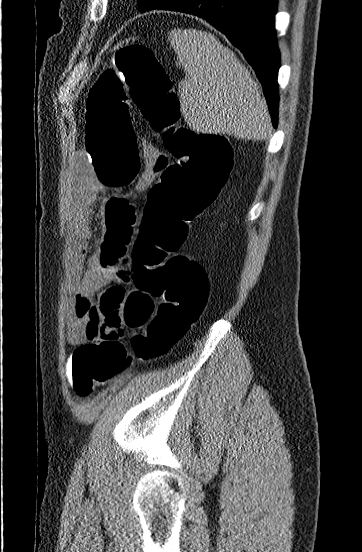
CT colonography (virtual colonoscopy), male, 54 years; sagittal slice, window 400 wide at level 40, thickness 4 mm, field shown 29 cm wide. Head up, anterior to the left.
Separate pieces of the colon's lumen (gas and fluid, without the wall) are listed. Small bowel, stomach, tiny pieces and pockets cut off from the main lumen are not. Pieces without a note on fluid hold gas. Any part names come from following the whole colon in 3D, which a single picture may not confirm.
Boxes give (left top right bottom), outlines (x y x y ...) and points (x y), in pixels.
The fluid lies against the anterior wall of the bowel, so the patient is prone.
The plane lies 12 cm left of the midline. Colon lumen: 4 pieces.
1. Sigmoid colon near the descending colon: (67 342 125 391); 2.6 cm wide; fluid fills about 5%, tagged (780 HU), up to 6 mm deep, fluid at (67 356 73 383).
2. Splenic flexure running into the transverse colon: (86 70 138 184); 3.9 cm wide; gas-filled; some tagged residue lies along the wall.
3. Descending colon running into the splenic flexure: outline (133 46 146 49 152 54 171 84 164 90 163 96 173 94 177 100 176 120 160 128 155 126 133 97 133 89 125 72 116 61 117 53); 2.9 cm wide.
4. Descending colon near the sigmoid colon: outline (180 129 195 137 223 138 232 153 231 166 208 204 191 219 178 218 186 228 175 249 147 242 165 254 157 263 140 262 141 268 153 272 171 259 182 257 204 272 207 287 204 304 181 334 161 351 140 355 134 341 148 337 160 307 180 305 178 299 166 297 166 287 154 293 138 284 134 257 151 191 163 182 169 167 184 168 182 164 190 161 188 153 177 156 168 143 167 135 171 137); 3.8 cm wide.